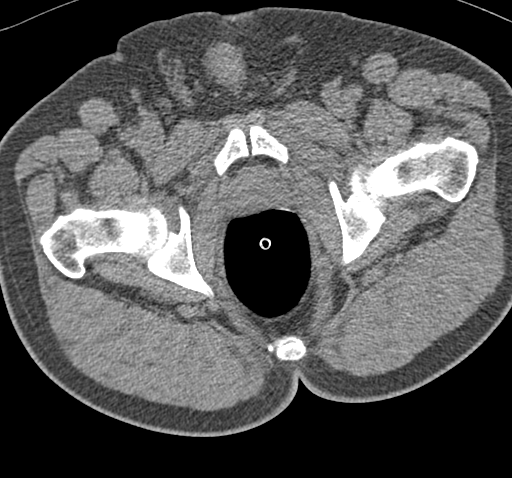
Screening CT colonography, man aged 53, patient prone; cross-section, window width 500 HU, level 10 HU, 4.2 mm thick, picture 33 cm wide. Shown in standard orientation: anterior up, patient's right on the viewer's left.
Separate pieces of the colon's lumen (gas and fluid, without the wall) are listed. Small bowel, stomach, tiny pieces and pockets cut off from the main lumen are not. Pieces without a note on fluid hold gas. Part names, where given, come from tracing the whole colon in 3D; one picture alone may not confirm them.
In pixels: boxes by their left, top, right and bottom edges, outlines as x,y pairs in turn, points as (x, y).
The slice lies about 15 cm below the iliac crests. Colon lumen: one piece.
1. Rectum, near the midline: (l=226, t=211, r=308, b=314); 5.1 cm wide.